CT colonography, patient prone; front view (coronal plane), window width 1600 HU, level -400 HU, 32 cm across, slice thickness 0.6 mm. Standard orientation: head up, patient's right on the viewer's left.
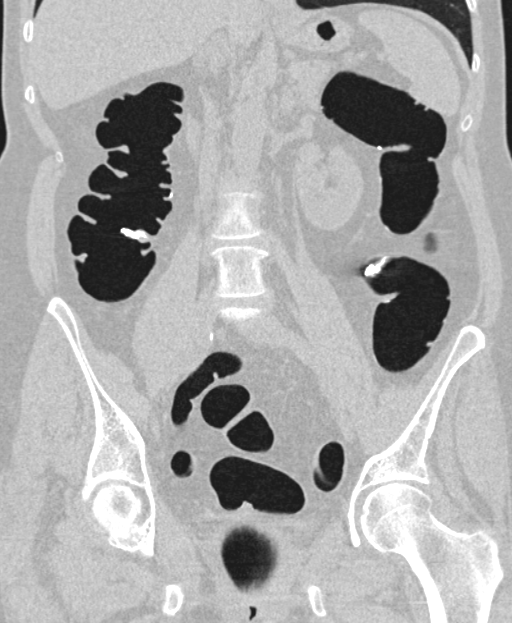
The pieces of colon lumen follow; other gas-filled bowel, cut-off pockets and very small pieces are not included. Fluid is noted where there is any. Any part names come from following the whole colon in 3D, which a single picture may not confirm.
Pixels: a box is [left, top, right, bottom], an outline [x, y, x, y, ...], a point [x, y].
8 separate pieces of colon lumen.
1. Stretch from the right colic (hepatic) flexure to the cecum-ascending junction, on the patient's right: outline [156, 83, 181, 90, 180, 100, 169, 100, 181, 109, 172, 113, 180, 126, 161, 150, 170, 182, 157, 184, 169, 189, 162, 199, 171, 208, 164, 218, 155, 217, 156, 233, 119, 229, 129, 239, 149, 243, 139, 252, 144, 257, 152, 251, 154, 261, 130, 295, 99, 300, 80, 283, 76, 261, 83, 264, 88, 253, 74, 254, 69, 226, 75, 216, 97, 223, 79, 210, 81, 198, 112, 197, 90, 187, 98, 166, 120, 179, 129, 174, 108, 160, 109, 152, 128, 155, 130, 148, 105, 147, 97, 137, 98, 125, 109, 122, 110, 102]; 3.7 cm wide; gas-filled; some tagged residue lies along the wall.
2. Sigmoid colon, near the midline: [201, 385, 248, 428]; 2.1 cm wide.
3. Sigmoid colon, near the midline: [210, 457, 303, 512]; 2.7 cm wide.
4. Rectum, near the midline: [223, 532, 270, 584]; 2.5 cm wide.
5. Sigmoid colon, near the midline: [228, 412, 272, 451]; 2.1 cm wide.
6. Sigmoid colon, on the patient's left: [315, 443, 343, 490]; 1.5 cm wide.
7. Descending colon near the splenic flexure, on the patient's left: outline [339, 73, 352, 73, 402, 91, 414, 105, 422, 105, 424, 111, 432, 110, 442, 119, 443, 146, 436, 156, 426, 157, 433, 162, 437, 190, 429, 209, 409, 232, 394, 232, 383, 222, 380, 164, 386, 152, 406, 152, 412, 146, 405, 142, 369, 144, 327, 117, 323, 93]; 3.7 cm wide.
8. Descending colon near the sigmoid colon, on the patient's left: [361, 255, 449, 370]; 3.5 cm wide; about 5% fluid, contrast-tagged, about 520 HU, fluid at [364, 256, 392, 279].